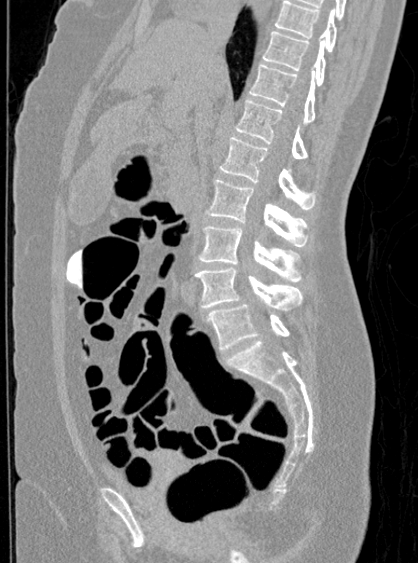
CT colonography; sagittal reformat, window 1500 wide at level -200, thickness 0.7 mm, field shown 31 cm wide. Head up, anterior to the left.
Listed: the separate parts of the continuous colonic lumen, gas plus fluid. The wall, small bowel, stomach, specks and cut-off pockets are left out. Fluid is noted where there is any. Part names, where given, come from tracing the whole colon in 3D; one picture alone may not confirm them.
Positions are pixels; a box gives two corners and an outline is an SVG path.
The fluid lies against the front wall of the bowel, so the patient is prone (face down).
The plane lies in the midline. Colon lumen: 6 pieces.
| Part | Place | Width | Content |
| --- | --- | --- | --- |
| transverse colon | x1=66 y1=237 x2=138 y2=299 | 3.8 cm | 15% of it is fluid, tagged bright, near 870 HU, up to 13 mm deep, fluid at x1=66 y1=249 x2=83 y2=288 |
| right colic (hepatic) flexure | x1=115 y1=156 x2=150 y2=200 | 2.3 cm | gas |
| rectum | x1=167 y1=459 x2=246 y2=521 | 3.6 cm | gas |
| sigmoid colon | outline M181 314L191 321L187 327L190 329L185 333L189 337L197 332L205 334L218 364L233 380H241L252 388V403L239 422L233 419L232 412L219 414L203 406L178 369L170 344L174 334L171 331L173 322Z | 2.9 cm | gas |
| upper rectum or lowest sigmoid colon | outline M241 434L282 444L284 450L282 460L265 488L254 487L243 466L233 458L219 454V450L225 445L238 444L240 442L238 437Z | 2.8 cm | gas |
| upper rectum or lowest sigmoid colon | outline M268 401L274 404L277 411L283 418L286 426L285 436L263 433L251 425L254 418Z | 1.9 cm | gas |